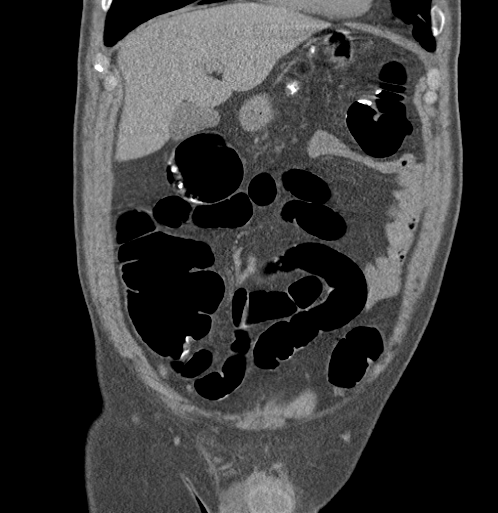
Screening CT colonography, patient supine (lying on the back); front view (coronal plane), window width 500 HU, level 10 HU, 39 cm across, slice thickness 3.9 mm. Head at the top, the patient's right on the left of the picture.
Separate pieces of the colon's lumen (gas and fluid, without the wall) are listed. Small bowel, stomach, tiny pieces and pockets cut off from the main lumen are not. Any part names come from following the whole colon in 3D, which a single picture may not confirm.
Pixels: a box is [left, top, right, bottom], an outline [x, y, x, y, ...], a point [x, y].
9 separate pieces of colon lumen.
Ascending colon, on the patient's right, at [119, 213, 152, 240]: 1.7 cm wide, gas-filled, no fluid. Cecum, on the patient's right, at [120, 232, 223, 356]: 4.9 cm wide, gas only. Transverse colon, on the patient's right, at [176, 135, 241, 201]: 4.0 cm wide, gas, with bright residue at its wall. Sigmoid colon, on the patient's left, at outline [305, 245, 322, 246, 352, 262, 364, 280, 364, 302, 346, 322, 328, 329, 317, 328, 304, 344, 292, 345, 286, 357, 276, 354, 272, 368, 262, 366, 255, 355, 260, 337, 274, 325, 291, 324, 294, 317, 299, 319, 301, 313, 308, 314, 325, 304, 336, 290, 323, 274, 297, 264, 284, 264, 290, 252]: 2.4 cm wide, gas only. Sigmoid colon, on the patient's left, at outline [358, 328, 376, 331, 381, 343, 377, 355, 374, 358, 369, 355, 365, 356, 366, 366, 361, 376, 354, 380, 352, 385, 345, 386, 330, 381, 333, 380, 330, 376, 330, 364, 335, 349, 343, 339, 348, 339, 347, 335, 350, 332]: 2.7 cm wide, gas only. Transverse colon, on the patient's left, at outline [355, 102, 367, 106, 372, 111, 370, 118, 376, 124, 380, 122, 382, 116, 403, 119, 409, 124, 410, 130, 404, 130, 398, 146, 392, 153, 376, 156, 364, 150, 347, 122, 349, 110]: 2.5 cm wide, gas-filled; some tagged residue lies along the wall. Transverse colon near the left colic (splenic) flexure, on the patient's left, at [378, 91, 400, 97]: 0.4 cm wide, gas-filled, no fluid. Transverse colon near the left colic (splenic) flexure, on the patient's left, at [379, 100, 403, 116]: 0.9 cm wide, no fluid. Left colic (splenic) flexure, on the patient's left, at [383, 65, 403, 82]: 1.3 cm wide, no fluid.